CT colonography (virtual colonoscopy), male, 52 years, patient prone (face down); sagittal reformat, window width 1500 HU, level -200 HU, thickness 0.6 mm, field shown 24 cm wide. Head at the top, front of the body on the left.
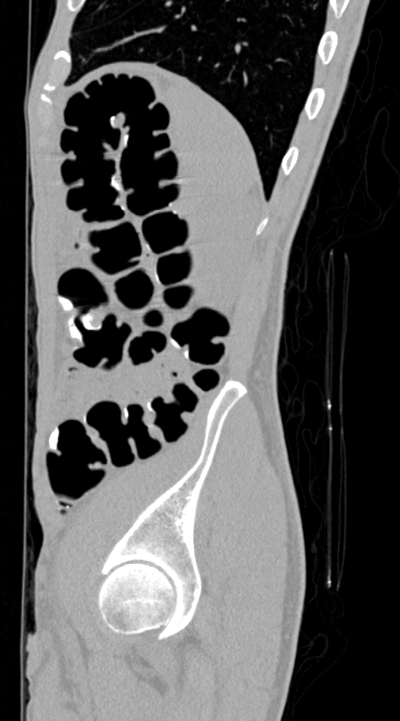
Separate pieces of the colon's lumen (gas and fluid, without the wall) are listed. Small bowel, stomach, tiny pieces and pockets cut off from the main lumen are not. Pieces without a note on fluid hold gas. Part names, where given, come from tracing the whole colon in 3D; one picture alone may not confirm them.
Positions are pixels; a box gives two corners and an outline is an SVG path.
The plane lies 9 cm left of the midline. 15 separate pieces of colon lumen.
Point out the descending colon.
Stretch from the descending colon to the transverse colon, x1=61 y1=74 x2=177 y2=221, 2.2 cm wide, gas-filled; some tagged residue lies along the wall; x1=143 y1=213 x2=186 y2=255, 2.2 cm wide, a trace of fluid; x1=157 y1=253 x2=189 y2=283, 1.7 cm wide; x1=164 y1=287 x2=190 y2=307, 1.2 cm wide; x1=171 y1=309 x2=228 y2=363, 2.0 cm wide, 5% of it is fluid, tagged bright, near 480 HU, fluid at x1=171 y1=338 x2=189 y2=355.
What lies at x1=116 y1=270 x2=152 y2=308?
Transverse colon, 2.0 cm wide.
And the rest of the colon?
Sigmoid colon, outline M69 420L78 421L83 426L90 442L102 452L105 459V463L97 459L86 464L90 471H103V475L78 497L54 491L47 464L49 452L57 456L62 454L57 446L52 449L51 445H58L59 426Z, 2.4 cm wide, gas-filled; some tagged residue lies along the wall.
Transverse colon, x1=58 y1=269 x2=106 y2=312, 1.9 cm wide, fluid fills about 10%, tagged (920 HU), up to 9 mm deep, fluid at x1=60 y1=299 x2=73 y2=309.
Transverse colon, outline M110 314L114 316V324L117 329L123 323L130 329L121 346L120 359L110 367L105 365L109 360L106 356H103L93 367L76 359L74 352L83 348L85 343L83 339L79 341L72 337L68 325L70 318L72 316L77 318L83 328L88 331H98Z, 1.8 cm wide, fluid fills about 10%, contrast-tagged, about 640 HU, up to 9 mm deep, fluid at x1=68 y1=316 x2=82 y2=341.
Sigmoid-descending junction, outline M102 402L117 405L123 425L128 423L129 405H139L142 409L140 420L146 426L148 436L159 443V449L141 458L135 439L129 436L126 441L133 459L129 463L116 466L112 462L108 443L100 436L99 430L87 421L90 409Z, 1.8 cm wide, gas, with bright residue at its wall.
Transverse colon, x1=90 y1=223 x2=140 y2=273, 2.1 cm wide.
Transverse colon, outline M147 331H155L163 335L165 338L164 346L159 351L151 347V358L135 364L129 352L131 342L135 338H140L144 332Z, 1.3 cm wide.
Transverse colon, x1=145 y1=310 x2=161 y2=325, 0.9 cm wide.
Sigmoid-descending junction, outline M176 385L186 386L195 395L196 402L191 411L183 410L179 413V418L186 425V428L175 440L168 441L163 430L155 423L157 412L152 406V402L154 399L161 398L165 404H178L179 402L173 393Z, 1.4 cm wide.
Sigmoid-descending junction, x1=193 y1=369 x2=218 y2=390, 1.2 cm wide.